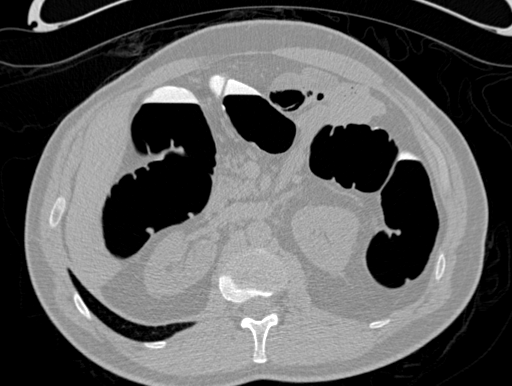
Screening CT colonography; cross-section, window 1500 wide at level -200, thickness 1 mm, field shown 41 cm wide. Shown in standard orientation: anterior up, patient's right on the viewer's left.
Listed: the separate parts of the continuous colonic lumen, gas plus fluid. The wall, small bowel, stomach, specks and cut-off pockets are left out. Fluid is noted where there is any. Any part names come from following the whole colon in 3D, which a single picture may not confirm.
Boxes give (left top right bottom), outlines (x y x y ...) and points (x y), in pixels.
The fluid lies against the front wall of the bowel, so the patient is prone (lying on the front).
Height: about 10 cm above the iliac crests. Colon lumen: 4 pieces.
1. Transverse colon running into the right colic (hepatic) flexure, on the patient's right: outline (164 86 186 89 197 101 215 149 215 164 208 174 210 190 200 211 188 211 187 218 156 231 147 226 147 239 135 252 123 257 110 251 104 237 103 211 113 186 128 174 135 180 136 170 148 171 149 163 161 161 169 153 185 155 183 146 175 146 172 138 169 146 158 152 152 152 146 142 146 153 139 151 133 141 132 123 143 101); 4.7 cm wide; about 5% fluid, tagged (460 HU), up to 15 mm deep, fluid at (143 86 197 104).
2. Transverse colon, near the midline: outline (228 80 253 88 262 99 294 124 292 141 284 151 269 152 238 132 223 103 223 88); 3.4 cm wide; fluid fills about 15%, tagged (500 HU), up to 14 mm deep, fluid at (223 80 259 97).
3. Transverse colon near the left colic (splenic) flexure, on the patient's left: (310 124 397 191); 4.5 cm wide.
4. Descending colon, on the patient's left: outline (401 154 417 157 423 167 438 225 419 274 390 287 371 273 367 251 379 232 389 239 402 232 386 224 381 203 381 192); 4.1 cm wide; a little fluid, tagged (500 HU), up to 6 mm deep, fluid at (398 154 418 161).